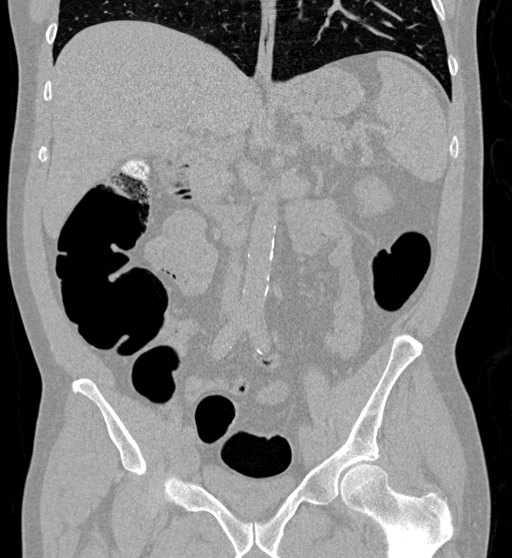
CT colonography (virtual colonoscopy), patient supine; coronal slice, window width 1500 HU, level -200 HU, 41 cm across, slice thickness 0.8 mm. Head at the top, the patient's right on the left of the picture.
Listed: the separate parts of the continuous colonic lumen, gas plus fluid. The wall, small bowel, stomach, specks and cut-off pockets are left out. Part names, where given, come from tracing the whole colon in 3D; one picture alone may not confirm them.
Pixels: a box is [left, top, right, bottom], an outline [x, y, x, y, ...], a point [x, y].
Colon lumen: 5 pieces.
1. Colon, on the patient's right: outline [137, 181, 145, 186, 146, 192, 146, 200, 136, 200, 142, 207, 148, 207, 143, 220, 141, 213, 137, 213, 144, 230, 129, 249, 113, 242, 109, 245, 113, 253, 128, 260, 107, 279, 113, 282, 132, 269, 143, 269, 160, 281, 167, 299, 156, 334, 132, 353, 122, 354, 118, 348, 129, 334, 122, 334, 108, 348, 97, 347, 85, 339, 79, 324, 68, 316, 62, 295, 63, 279, 56, 271, 57, 257, 68, 254, 58, 249, 58, 242, 68, 218, 90, 190, 102, 185, 101, 190, 109, 189, 135, 201, 138, 192, 120, 186]; 4.8 cm wide; almost all gas.
2. Colon, on the patient's right: [132, 346, 178, 402]; 3.0 cm wide; filled with gas.
3. Colon, on the patient's right: [195, 395, 234, 442]; 2.9 cm wide; no fluid.
4. Colon, near the midline: [221, 432, 290, 477]; 3.2 cm wide; gas-filled, no fluid.
5. Colon, on the patient's left: [373, 233, 429, 310]; 3.6 cm wide; no fluid.